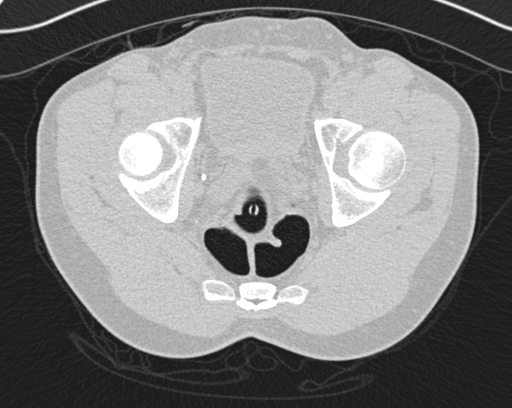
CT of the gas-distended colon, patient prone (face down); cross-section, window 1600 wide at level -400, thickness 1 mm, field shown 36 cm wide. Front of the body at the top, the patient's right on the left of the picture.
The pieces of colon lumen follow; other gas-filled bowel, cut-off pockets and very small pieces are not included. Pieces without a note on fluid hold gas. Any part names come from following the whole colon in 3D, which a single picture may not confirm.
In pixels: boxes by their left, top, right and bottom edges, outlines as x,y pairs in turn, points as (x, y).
Height: about 12 cm below the iliac crests. The open lumen of the colon shows in 3 places.
1. Colon, near the midline: (l=205, t=229, r=248, b=274); 2.2 cm wide.
2. Rectum, near the midline: outline (255,199,259,199,263,202,262,204,264,206,264,210,266,213,264,225,256,231,248,231,237,222,235,216,240,216,243,213,244,205,247,202,254,201); 1.7 cm wide.
3. Colon, near the midline: outline (292,215,303,218,308,226,308,239,303,252,279,273,272,276,257,274,256,245,269,244,276,248,280,247,282,241,274,235,273,230,286,216); 2.1 cm wide.
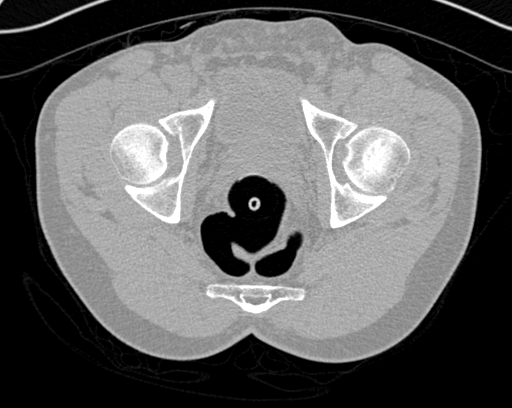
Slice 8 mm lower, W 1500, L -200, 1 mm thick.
2 separate pieces of colon lumen.
1. Rectum, near the midline: outline (248,177,274,184,284,196,283,209,274,236,259,249,249,251,235,241,229,243,232,255,248,265,243,274,233,275,224,271,206,252,201,226,210,215,222,212,231,218,236,216,229,194,236,182); 3.4 cm wide.
2. Colon, near the midline: outline (297,234,300,235,299,245,295,250,294,257,289,267,285,271,270,276,257,272,256,263,258,261,285,249,291,236,294,237); 1.5 cm wide.
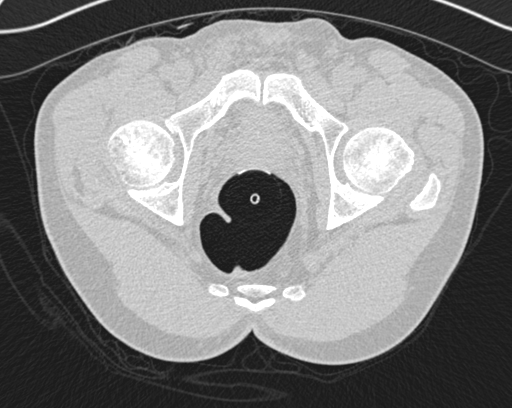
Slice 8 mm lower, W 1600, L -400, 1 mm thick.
The open lumen of the colon shows in one place.
1. Rectum, near the midline: (l=200, t=171, r=295, b=272); 4.6 cm wide.